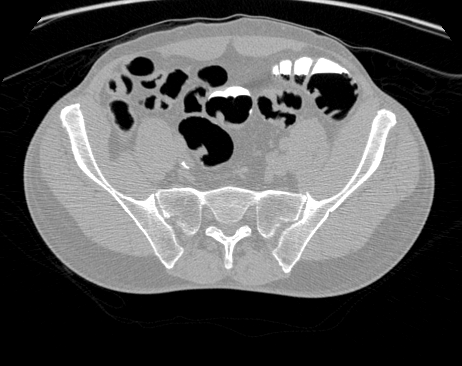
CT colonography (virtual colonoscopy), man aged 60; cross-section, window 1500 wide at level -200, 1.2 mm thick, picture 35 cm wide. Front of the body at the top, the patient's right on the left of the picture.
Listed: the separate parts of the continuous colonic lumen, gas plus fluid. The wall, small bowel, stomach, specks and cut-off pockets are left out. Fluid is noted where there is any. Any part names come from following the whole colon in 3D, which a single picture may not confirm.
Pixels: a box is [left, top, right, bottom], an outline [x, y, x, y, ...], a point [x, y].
Patient prone: fluid settles along the anterior wall.
Level: about 5 cm below the top of the iliac crests. The open lumen of the colon shows in 5 places.
1. Colon, near the midline: outline [191, 117, 204, 118, 218, 126, 229, 136, 232, 151, 226, 160, 212, 165, 206, 164, 202, 159, 203, 156, 209, 154, 205, 145, 201, 142, 195, 148, 188, 146, 184, 135, 179, 130, 179, 125, 183, 120]; 2.1 cm wide.
2. Colon, near the midline: [206, 87, 251, 122]; 2.4 cm wide; 25% of it is fluid, tagged (1150 HU), up to 9 mm deep, fluid at [211, 87, 248, 98].
3. Colon, on the patient's left: [273, 60, 289, 77]; 0.9 cm wide; fluid-filled, almost no gas, contrast-tagged, about 1150 HU.
4. Colon, on the patient's left: [296, 57, 304, 82]; 0.7 cm wide; 90% of it is fluid, tagged (1160 HU), up to 15 mm deep, fluid at [296, 57, 304, 76].
5. Colon, on the patient's left: outline [322, 58, 345, 69, 347, 73, 343, 73, 342, 76, 350, 79, 348, 82, 351, 86, 356, 85, 356, 88, 353, 89, 355, 100, 339, 118, 333, 117, 341, 112, 341, 109, 335, 108, 326, 113, 329, 107, 325, 105, 320, 108, 316, 102, 316, 99, 322, 95, 319, 89, 314, 86, 311, 92, 308, 88, 311, 79, 310, 59]; 2.4 cm wide; 25% of it is fluid, contrast-tagged, about 1140 HU, up to 14 mm deep, fluid at [310, 58, 347, 76].
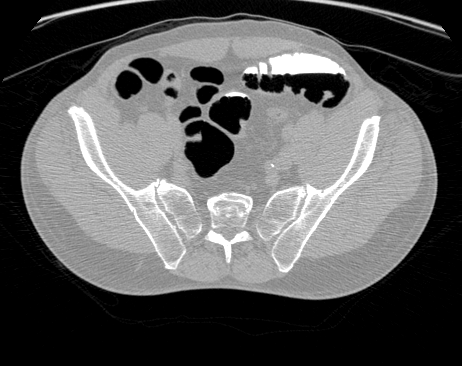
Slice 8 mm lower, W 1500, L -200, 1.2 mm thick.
Colon lumen: 4 pieces.
1. Colon, near the midline: [185, 121, 233, 176]; 2.6 cm wide.
2. Colon, near the midline: outline [232, 92, 244, 94, 250, 105, 247, 118, 238, 118, 239, 127, 236, 133, 231, 132, 214, 121, 209, 113, 214, 103, 217, 103, 225, 94]; 2.0 cm wide; about 10% fluid, contrast-tagged, about 970 HU, up to 5 mm deep, fluid at [225, 92, 245, 98].
3. Colon, near the midline: [244, 67, 257, 88]; 0.8 cm wide; about 40% fluid, tagged bright, near 1020 HU, up to 7 mm deep, fluid at [245, 67, 257, 75].
4. Colon, on the patient's left: outline [294, 53, 327, 58, 343, 70, 342, 78, 340, 75, 339, 78, 347, 82, 348, 86, 335, 105, 323, 105, 335, 96, 330, 89, 323, 89, 321, 98, 315, 102, 305, 96, 305, 87, 295, 93, 293, 87, 285, 83, 279, 91, 265, 90, 260, 86, 263, 78, 262, 62]; 2.7 cm wide; fluid fills about 50%, tagged (1100 HU), up to 18 mm deep, fluid at [261, 53, 344, 76].
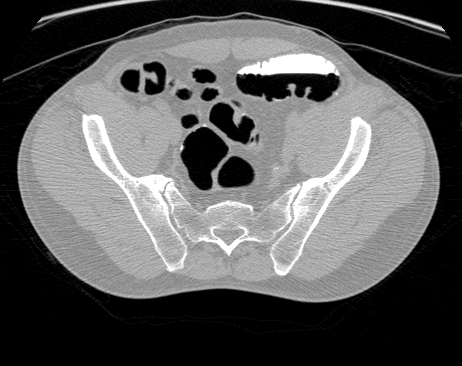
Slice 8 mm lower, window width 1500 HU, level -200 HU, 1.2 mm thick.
4 separate pieces of colon lumen.
1. Colon, near the midline: outline [203, 127, 212, 131, 227, 147, 224, 156, 211, 169, 209, 173, 211, 184, 206, 189, 197, 186, 190, 178, 188, 167, 181, 156, 185, 148, 186, 138, 192, 132]; 2.9 cm wide.
2. Colon, near the midline: outline [218, 103, 228, 105, 232, 109, 231, 120, 237, 128, 242, 122, 242, 118, 244, 116, 252, 121, 253, 127, 249, 131, 247, 141, 244, 143, 240, 140, 235, 140, 229, 137, 210, 120, 212, 108]; 1.6 cm wide.
3. Colon, near the midline: [218, 157, 253, 186]; 2.1 cm wide.
4. Colon, on the patient's left: [237, 54, 338, 100]; 2.6 cm wide; about 45% fluid, tagged bright, near 1100 HU, up to 18 mm deep, fluid at [238, 54, 337, 76].